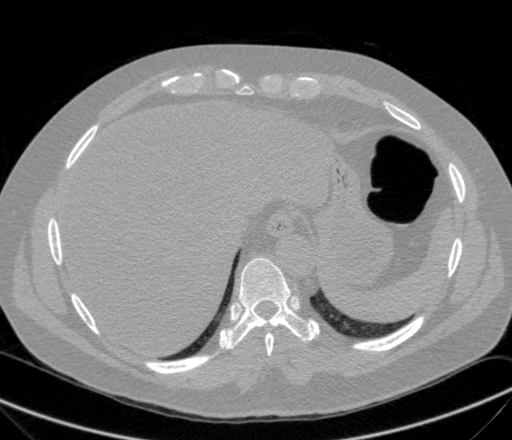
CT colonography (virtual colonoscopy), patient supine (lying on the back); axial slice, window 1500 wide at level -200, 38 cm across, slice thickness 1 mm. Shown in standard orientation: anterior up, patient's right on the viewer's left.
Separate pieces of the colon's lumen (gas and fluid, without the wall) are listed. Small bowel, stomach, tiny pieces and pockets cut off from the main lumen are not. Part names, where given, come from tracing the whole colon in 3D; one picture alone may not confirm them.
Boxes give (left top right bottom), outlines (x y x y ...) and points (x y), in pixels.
Height: about 22 cm above the iliac crests. Colon lumen: one piece.
| Part | Side | Place | Width | Content |
| --- | --- | --- | --- | --- |
| splenic flexure | on the patient's left | (368 137 436 223) | 4.1 cm | gas only |